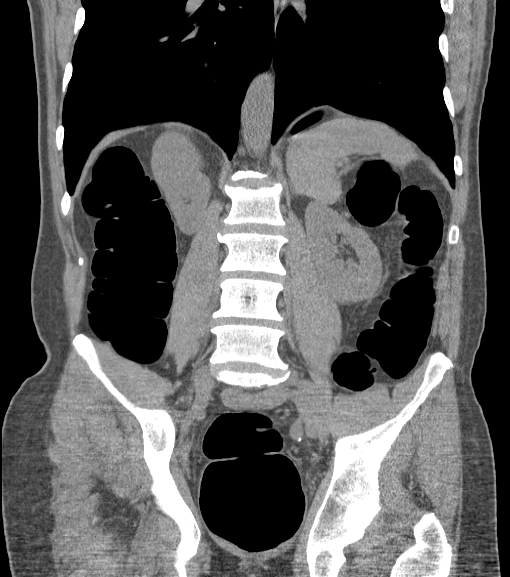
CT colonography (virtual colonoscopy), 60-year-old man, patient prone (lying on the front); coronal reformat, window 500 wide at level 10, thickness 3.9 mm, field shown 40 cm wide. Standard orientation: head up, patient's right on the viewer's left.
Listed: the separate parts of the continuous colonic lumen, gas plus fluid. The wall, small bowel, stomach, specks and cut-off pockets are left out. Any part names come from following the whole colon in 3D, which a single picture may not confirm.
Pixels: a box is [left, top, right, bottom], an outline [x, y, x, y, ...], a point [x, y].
6 separate pieces of colon lumen.
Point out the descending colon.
On the patient's left, [347, 165, 399, 224], 3.4 cm wide, gas-filled, no fluid; on the patient's left, [400, 188, 441, 262], 2.5 cm wide, no fluid.
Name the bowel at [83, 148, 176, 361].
Stretch from the right colic (hepatic) flexure to the upper cecum or lowest ascending colon, 4.7 cm wide, filled with gas.
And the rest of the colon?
Rectum, near the midline, [200, 414, 303, 549], 7.1 cm wide, gas-filled, no fluid.
Sigmoid-descending junction, on the patient's left, [333, 353, 370, 387], 2.3 cm wide, gas only.
Transverse colon, on the patient's left, outline [409, 278, 428, 280, 433, 295, 433, 301, 429, 303, 432, 312, 425, 342, 414, 364, 402, 375, 393, 376, 378, 358, 361, 350, 358, 341, 362, 333, 373, 331, 377, 322, 392, 327, 380, 315, 383, 305, 395, 300, 394, 289], 3.4 cm wide, gas only.